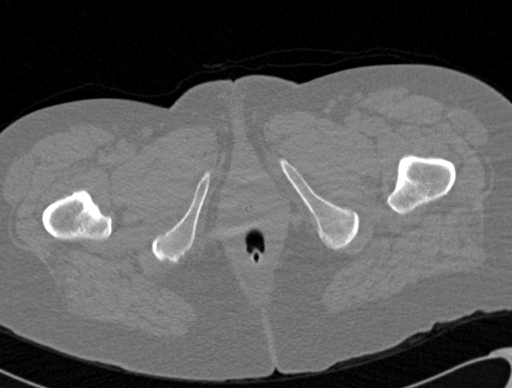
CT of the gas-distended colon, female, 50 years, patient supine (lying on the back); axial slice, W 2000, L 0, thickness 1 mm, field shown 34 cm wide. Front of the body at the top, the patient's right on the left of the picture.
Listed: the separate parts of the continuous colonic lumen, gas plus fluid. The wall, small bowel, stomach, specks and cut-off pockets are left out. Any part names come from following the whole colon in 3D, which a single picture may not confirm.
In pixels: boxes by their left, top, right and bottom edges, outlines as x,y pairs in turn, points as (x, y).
The slice lies about 19 cm below the iliac crests. The open lumen of the colon shows in one place.
1. Rectum, near the midline: (l=247, t=233, r=263, b=251); 0.9 cm wide; gas only.